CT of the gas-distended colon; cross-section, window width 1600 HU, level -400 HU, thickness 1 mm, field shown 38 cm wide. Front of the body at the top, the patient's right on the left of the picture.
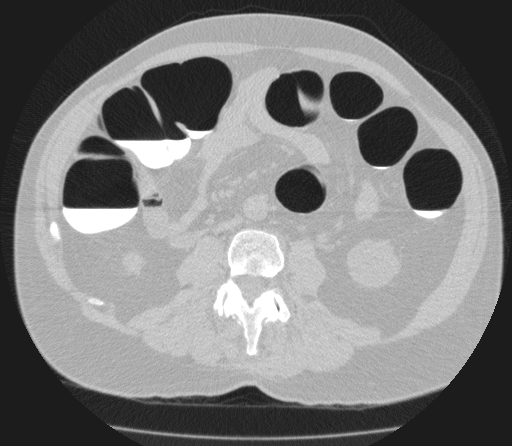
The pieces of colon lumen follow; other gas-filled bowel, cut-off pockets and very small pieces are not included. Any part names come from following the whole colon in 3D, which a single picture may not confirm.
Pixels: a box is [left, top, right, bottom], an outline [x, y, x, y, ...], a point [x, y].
Patient supine (lying on the back): fluid settles along the back wall.
The slice lies about 3 cm above the iliac crests. The open lumen of the colon shows in 8 places.
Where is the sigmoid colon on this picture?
On the patient's left, [266, 71, 322, 125], 2.4 cm wide, gas-filled, no fluid; on the patient's left, [276, 169, 324, 212], 3.1 cm wide, gas-filled, no fluid; on the patient's left, [330, 72, 382, 118], 3.4 cm wide, filled with gas; on the patient's left, [358, 107, 416, 168], 3.6 cm wide, no fluid.
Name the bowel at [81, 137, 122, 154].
Ascending colon, 1.1 cm wide, gas only.
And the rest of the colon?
Ascending colon, on the patient's right, [64, 159, 137, 233], 5.2 cm wide, about 30% fluid, contrast-tagged, about 1160 HU, up to 21 mm deep, fluid at [65, 206, 135, 233].
Transverse colon, on the patient's right, outline [204, 57, 224, 64, 231, 79, 214, 125, 208, 133, 191, 138, 185, 153, 169, 164, 146, 165, 131, 148, 109, 134, 103, 117, 105, 101, 122, 89, 134, 91, 137, 87, 162, 128, 157, 103, 142, 85, 143, 75, 154, 68], 4.9 cm wide, about 20% fluid, tagged (1170 HU), fluid at outline [190, 129, 210, 131, 199, 137, 191, 138, 187, 150, 182, 156, 174, 159, 169, 164, 157, 167, 146, 165, 131, 148, 118, 142, 119, 139, 166, 139, 167, 137, 170, 139, 182, 139, 189, 136].
Descending colon, on the patient's left, [404, 149, 461, 218], 4.2 cm wide, about 5% fluid, contrast-tagged, about 900 HU, up to 8 mm deep, fluid at [415, 208, 444, 218].
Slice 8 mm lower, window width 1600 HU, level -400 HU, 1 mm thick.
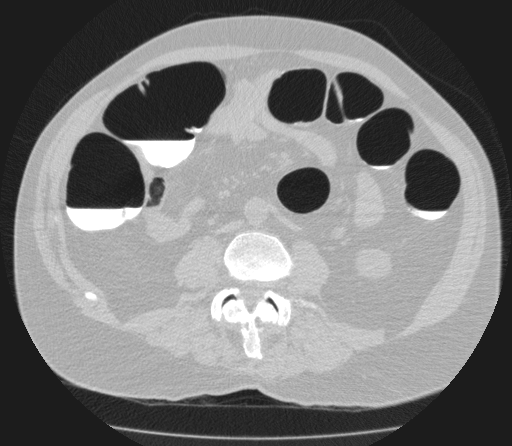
8 separate pieces of colon lumen.
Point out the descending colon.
On the patient's left, [405, 150, 459, 219], 3.8 cm wide, about 10% fluid, tagged bright, near 870 HU, up to 10 mm deep, fluid at [412, 206, 445, 219].
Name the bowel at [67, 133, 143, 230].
Ascending colon, 5.6 cm wide, fluid fills about 20%, tagged (1170 HU), up to 19 mm deep, fluid at [68, 205, 139, 230].
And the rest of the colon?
Transverse colon, on the patient's right, outline [194, 62, 215, 67, 223, 81, 223, 97, 199, 130, 195, 125, 183, 128, 193, 135, 191, 149, 184, 158, 170, 166, 151, 163, 140, 145, 129, 143, 105, 125, 105, 111, 119, 94, 134, 85, 144, 95, 143, 82, 150, 84, 149, 74], 4.6 cm wide, fluid fills about 15%, tagged bright, near 1210 HU, up to 22 mm deep, fluid at [128, 138, 193, 166].
Sigmoid colon, on the patient's left, [268, 69, 325, 122], 3.7 cm wide, no fluid.
Sigmoid colon, on the patient's left, [278, 168, 328, 212], 3.2 cm wide, gas only.
Sigmoid colon, on the patient's left, outline [331, 86, 338, 109, 341, 114, 342, 119, 340, 122, 334, 122, 326, 115], 1.0 cm wide, gas only.
Sigmoid colon, on the patient's left, [338, 73, 382, 118], 2.6 cm wide, gas-filled, no fluid.
Sigmoid colon, on the patient's left, [357, 108, 412, 169], 3.6 cm wide, a little fluid, contrast-tagged, about 500 HU, up to 4 mm deep, fluid at [372, 164, 389, 169].
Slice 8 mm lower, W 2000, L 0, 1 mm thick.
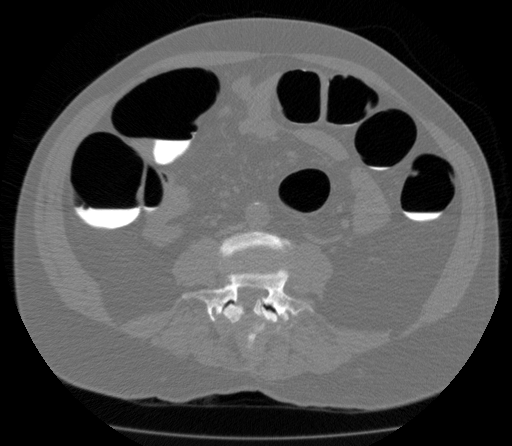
Colon lumen: 8 pieces.
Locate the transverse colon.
On the patient's right, outline [193, 68, 212, 73, 218, 89, 213, 102, 191, 122, 195, 130, 189, 132, 186, 148, 170, 162, 159, 163, 149, 136, 128, 136, 115, 127, 114, 108, 147, 80], 4.8 cm wide, fluid fills about 10%, contrast-tagged, about 1240 HU, up to 20 mm deep, fluid at [150, 137, 189, 163].
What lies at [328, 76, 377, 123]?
Sigmoid colon, 2.8 cm wide, gas-filled, no fluid.
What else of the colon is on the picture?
Ascending colon, on the patient's right, [71, 133, 142, 229], 5.1 cm wide, fluid fills about 20%, tagged (1150 HU), up to 19 mm deep, fluid at [77, 205, 139, 229].
Ascending colon, on the patient's right, [143, 167, 161, 210], 1.3 cm wide, about 10% fluid, contrast-tagged, about 540 HU, up to 4 mm deep, fluid at [143, 205, 156, 210].
Sigmoid colon, on the patient's left, [277, 70, 319, 122], 3.0 cm wide, filled with gas.
Sigmoid colon, on the patient's left, [279, 169, 329, 211], 3.0 cm wide, gas-filled, no fluid.
Sigmoid colon, on the patient's left, [355, 110, 415, 170], 3.8 cm wide, a little fluid, tagged (540 HU), up to 4 mm deep, fluid at [371, 166, 388, 170].
Descending colon, on the patient's left, [401, 155, 453, 221], 3.3 cm wide, about 10% fluid, tagged bright, near 1060 HU, up to 9 mm deep, fluid at [404, 210, 440, 221].